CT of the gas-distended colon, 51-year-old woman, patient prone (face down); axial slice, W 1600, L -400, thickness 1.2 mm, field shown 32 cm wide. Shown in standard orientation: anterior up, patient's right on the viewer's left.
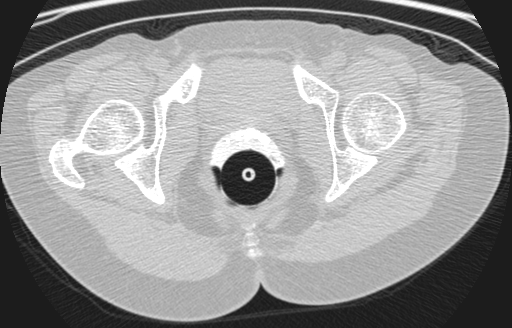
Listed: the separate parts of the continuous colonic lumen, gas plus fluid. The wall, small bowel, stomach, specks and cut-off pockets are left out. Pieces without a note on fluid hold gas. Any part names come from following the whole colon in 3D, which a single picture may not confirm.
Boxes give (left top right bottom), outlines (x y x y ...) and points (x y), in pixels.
Level: about 13 cm below the iliac crests. One piece of colon lumen.
1. Rectum, near the midline: outline (247 151 253 151 267 159 274 173 270 192 262 200 253 204 239 203 232 199 222 184 218 184 213 169 217 168 221 172 230 157); 3.2 cm wide; gas-filled; some tagged residue lies along the wall.